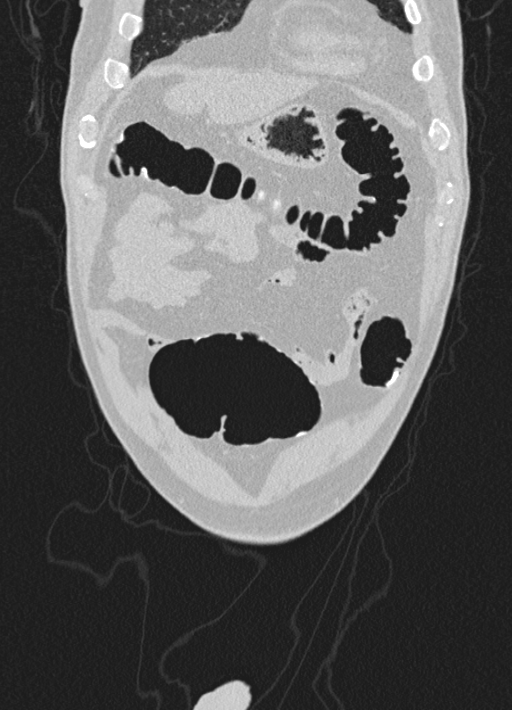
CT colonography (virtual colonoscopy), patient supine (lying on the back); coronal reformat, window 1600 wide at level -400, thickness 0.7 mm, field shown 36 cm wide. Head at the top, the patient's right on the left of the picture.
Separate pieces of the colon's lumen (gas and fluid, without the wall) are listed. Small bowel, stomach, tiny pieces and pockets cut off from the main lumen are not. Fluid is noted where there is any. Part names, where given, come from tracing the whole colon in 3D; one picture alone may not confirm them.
Boxes give (left top right bottom), outlines (x y x y ...) and points (x y), in pixels.
The open lumen of the colon shows in 8 places.
1. Colon, on the patient's right: outline (142 122 185 150 196 148 207 152 213 163 202 191 197 194 186 192 176 184 169 186 158 178 153 179 144 165 138 174 131 165 128 173 124 172 117 145 125 139 124 132 128 126); 2.8 cm wide; gas, with bright residue at its wall.
2. Colon, across the midline: (149 333 319 444); 6.0 cm wide; gas, with bright residue at its wall.
3. Colon, on the patient's right: (211 163 240 198); 1.8 cm wide.
4. Colon, near the midline: (242 179 254 198); 0.8 cm wide.
5. Colon, near the midline: (287 206 297 222); 0.7 cm wide.
6. Colon, on the patient's left: outline (307 212 309 213 310 218 316 213 320 213 322 215 322 220 319 226 319 232 315 238 309 236 309 229 307 225 305 226 304 230 301 228 301 220 303 215); 0.9 cm wide.
7. Colon, on the patient's left: outline (347 108 361 113 363 121 375 119 371 132 382 125 391 134 388 147 396 148 397 153 390 157 399 158 402 164 392 174 393 178 403 175 408 184 405 198 396 199 405 209 401 215 392 215 397 221 392 235 386 236 379 229 379 240 360 249 333 247 321 240 332 216 340 218 343 236 348 240 352 213 364 211 360 201 377 202 373 195 364 195 360 190 360 183 372 174 360 173 342 154 346 140 336 131 346 118 337 116); 2.9 cm wide.
8. Colon, on the patient's left: (361 317 410 385); 2.7 cm wide; gas, with bright residue at its wall.